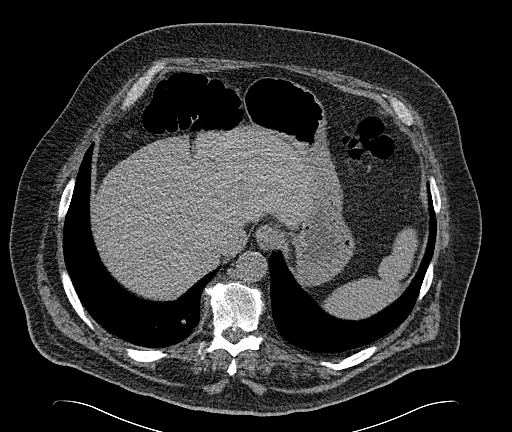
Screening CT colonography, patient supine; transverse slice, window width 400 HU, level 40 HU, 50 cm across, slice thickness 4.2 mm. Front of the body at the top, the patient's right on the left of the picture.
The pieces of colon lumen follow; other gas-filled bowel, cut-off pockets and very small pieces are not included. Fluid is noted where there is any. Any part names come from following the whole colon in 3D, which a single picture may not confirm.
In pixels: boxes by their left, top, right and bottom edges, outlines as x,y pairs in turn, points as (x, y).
The slice lies about 21 cm above the iliac crests. The open lumen of the colon shows in 3 places.
Loop of colon, on the patient's right, at (l=144, t=74, r=240, b=131): 3.9 cm wide. Loop of colon, on the patient's left, at (l=360, t=118, r=382, b=138): 1.7 cm wide. Loop of colon, on the patient's left, at (l=370, t=137, r=391, b=156): 1.7 cm wide.